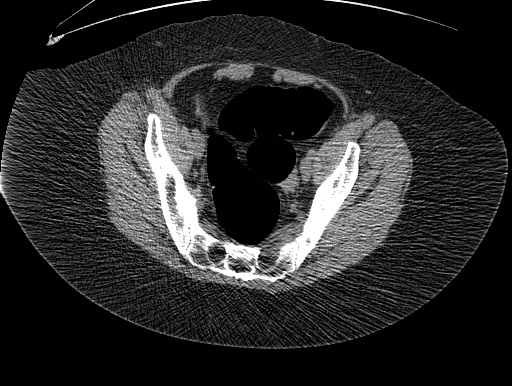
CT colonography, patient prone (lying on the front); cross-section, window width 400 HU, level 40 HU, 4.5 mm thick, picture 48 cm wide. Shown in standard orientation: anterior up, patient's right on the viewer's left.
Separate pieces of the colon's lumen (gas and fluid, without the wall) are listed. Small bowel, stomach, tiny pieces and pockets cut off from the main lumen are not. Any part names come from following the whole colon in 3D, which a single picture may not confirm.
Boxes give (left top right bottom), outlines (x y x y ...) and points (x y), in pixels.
The slice lies about 9 cm below the iliac crests. Colon lumen: 3 pieces.
1. Loop of colon, near the midline: outline (212 137 225 142 238 164 275 192 278 200 276 217 269 229 254 241 248 242 231 234 219 218 213 193 218 186 211 182 208 170); 5.4 cm wide; no fluid.
2. Loop of colon, near the midline: (220 87 331 138); 3.9 cm wide; no fluid.
3. Loop of colon, near the midline: (247 140 294 181); 3.5 cm wide; gas only.